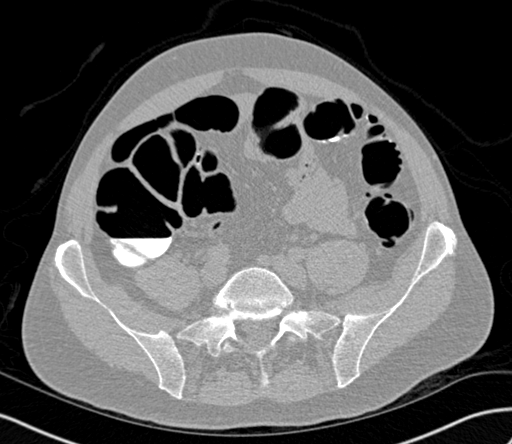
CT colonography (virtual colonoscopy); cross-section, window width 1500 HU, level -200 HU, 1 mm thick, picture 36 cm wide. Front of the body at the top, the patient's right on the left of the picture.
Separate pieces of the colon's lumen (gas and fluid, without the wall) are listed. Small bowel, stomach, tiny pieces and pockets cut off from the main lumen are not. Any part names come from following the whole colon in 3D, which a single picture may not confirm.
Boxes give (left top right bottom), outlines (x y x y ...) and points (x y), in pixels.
Patient supine (lying on the back): fluid settles along the posterior wall.
Height: about 4 cm below the top of the iliac crests. Colon lumen: 9 pieces.
| Part | Side | Place | Width | Content |
| --- | --- | --- | --- | --- |
| ascending colon near the cecum | on the patient's right | outline (117 168 127 168 151 195 176 211 181 220 174 227 164 218 170 232 167 249 134 267 117 260 111 236 97 221 99 211 110 214 118 210 116 204 97 203 101 179) | 3.9 cm | 25% of it is fluid, tagged bright, near 1010 HU, up to 23 mm deep, fluid at (111 235 170 267) |
| cecum near the ascending colon | on the patient's right | outline (155 135 165 141 170 157 178 167 175 200 167 198 154 188 133 162 139 147) | 2.5 cm | gas-filled, no fluid |
| cecum | on the patient's right | outline (180 130 190 134 194 141 195 148 191 158 187 161 185 166 178 154 178 150 175 144 176 141 172 135 172 133) | 1.3 cm | gas only |
| cecum | on the patient's right | (202 153 216 170) | 1.0 cm | no fluid |
| sigmoid colon | on the patient's left | (304 99 354 142) | 2.7 cm | about 5% fluid, tagged (490 HU), fluid at (325 133 347 141) |
| sigmoid colon | on the patient's left | (351 104 361 117) | 0.6 cm | filled with gas |
| sigmoid colon | on the patient's left | (362 141 400 183) | 2.5 cm | filled with gas |
| sigmoid-descending junction | on the patient's left | outline (378 197 383 200 383 206 388 205 392 201 397 202 406 211 407 228 400 235 397 236 394 234 389 237 393 242 390 246 383 244 389 241 387 238 380 236 371 228 365 212 370 202) | 2.2 cm | filled with gas |
| sigmoid colon | on the patient's left | (369 125 383 134) | 0.6 cm | no fluid |
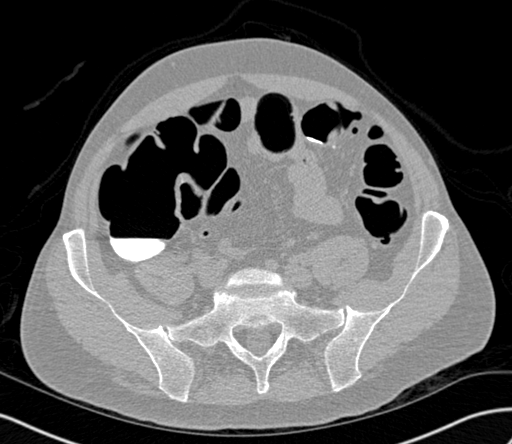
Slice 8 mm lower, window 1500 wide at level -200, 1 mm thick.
Colon lumen: 6 pieces.
| Part | Side | Place | Width | Content |
| --- | --- | --- | --- | --- |
| stretch from the ascending colon to the cecum | on the patient's right | outline (181 116 195 127 193 152 200 151 200 138 210 135 224 148 225 167 208 188 197 183 189 172 179 172 172 187 177 228 164 238 163 248 156 255 141 261 126 260 114 250 111 221 100 210 102 177 114 165 124 171 130 156 147 136 165 150 157 126) | 4.8 cm | fluid fills about 10%, contrast-tagged, about 1050 HU, up to 18 mm deep, fluid at (111 236 164 261) |
| cecum | near the midline | outline (230 168 233 169 238 176 238 189 223 203 217 213 210 213 208 212 208 204 212 191) | 1.4 cm | gas-filled, no fluid |
| sigmoid colon | on the patient's left | outline (321 104 325 104 338 113 339 104 342 108 350 112 358 112 360 117 358 119 353 118 346 127 341 122 333 127 327 133 325 141 311 141 307 139 302 129 303 116 309 110) | 2.1 cm | under 5% fluid, contrast-tagged, about 1040 HU, up to 5 mm deep, fluid at (307 136 317 142) |
| sigmoid-descending junction | on the patient's left | outline (358 197 370 199 376 205 393 201 398 206 400 217 403 216 405 211 406 215 402 224 388 234 389 239 386 243 381 241 385 239 383 236 373 235 366 228 356 206 356 199) | 2.2 cm | no fluid |
| sigmoid colon | on the patient's left | (364 145 402 186) | 2.1 cm | gas-filled, no fluid |
| sigmoid colon | on the patient's left | (368 126 382 138) | 0.8 cm | filled with gas |
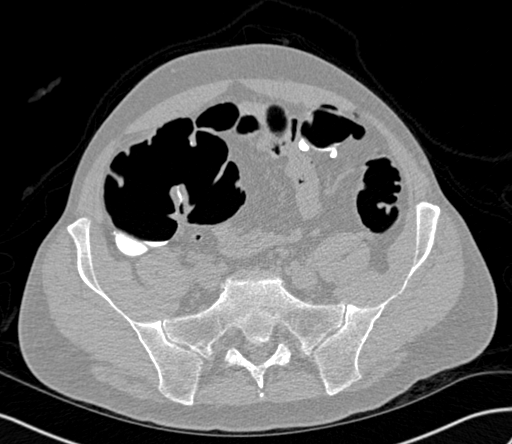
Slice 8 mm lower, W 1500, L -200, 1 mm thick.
Colon lumen: 3 pieces.
| Part | Side | Place | Width | Content |
| --- | --- | --- | --- | --- |
| cecum near the ascending colon | on the patient's right | outline (179 118 191 121 192 130 187 136 191 147 197 145 198 131 224 142 226 157 212 184 232 162 238 172 233 184 240 193 243 191 243 203 219 222 190 222 188 215 196 205 190 203 183 182 173 184 168 195 174 211 166 216 175 221 174 232 166 243 128 256 116 242 116 233 126 231 115 225 105 203 108 175 119 188 124 185 124 177 110 166 119 153 127 157 132 146 144 141 149 146 158 129) | 3.9 cm | fluid fills about 5%, contrast-tagged, about 1010 HU, up to 18 mm deep, fluid at (116 232 168 256) |
| sigmoid colon | on the patient's left | outline (317 110 343 117 361 126 364 132 359 138 355 138 350 133 338 141 336 153 333 157 328 151 314 147 303 150 301 148 302 140 309 144 310 141 302 134 302 126 304 122 312 125 314 112) | 2.4 cm | about 15% fluid, tagged bright, near 560 HU, fluid at (301 140 316 150) and (318 142 337 157) |
| sigmoid colon near the descending colon | on the patient's left | (357 158 400 232) | 2.1 cm | no fluid |